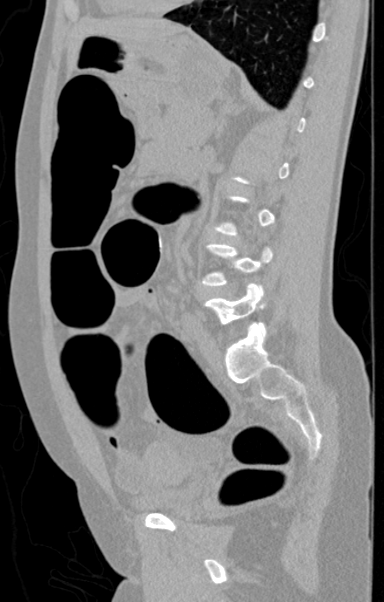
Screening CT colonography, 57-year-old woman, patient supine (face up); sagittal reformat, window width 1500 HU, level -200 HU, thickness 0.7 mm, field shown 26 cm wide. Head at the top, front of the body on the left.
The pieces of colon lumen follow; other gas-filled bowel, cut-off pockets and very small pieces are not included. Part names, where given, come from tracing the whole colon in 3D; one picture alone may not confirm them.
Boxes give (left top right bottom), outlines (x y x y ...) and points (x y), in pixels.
The plane lies 3 cm left of the midline. 8 separate pieces of colon lumen.
1. Transverse colon: (51 75 134 247); 4.7 cm wide; gas only.
2. Transverse colon: (51 249 114 327); 4.0 cm wide; no fluid.
3. Ascending colon near the cecum: (61 334 120 425); 3.8 cm wide; filled with gas.
4. Sigmoid colon: (101 219 159 286); 3.9 cm wide; gas-filled, no fluid.
5. Sigmoid colon: (133 184 198 223); 2.6 cm wide; filled with gas.
6. Sigmoid colon near the rectum: (146 334 228 432); 4.1 cm wide; gas only.
7. Rectum: (220 470 283 504); 2.1 cm wide; filled with gas.
8. Rectum: (233 427 287 464); 2.4 cm wide; gas-filled, no fluid.